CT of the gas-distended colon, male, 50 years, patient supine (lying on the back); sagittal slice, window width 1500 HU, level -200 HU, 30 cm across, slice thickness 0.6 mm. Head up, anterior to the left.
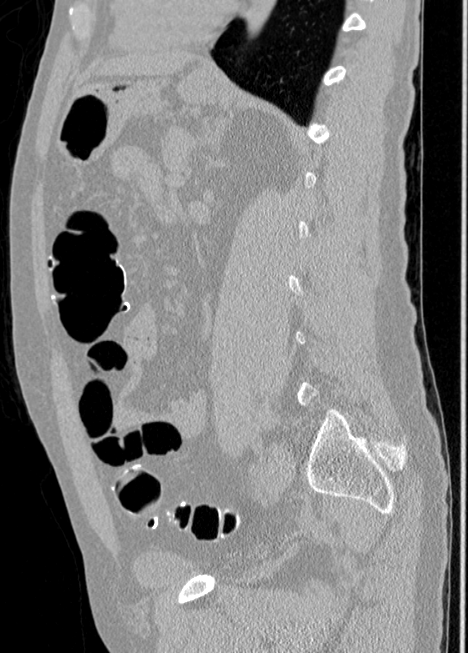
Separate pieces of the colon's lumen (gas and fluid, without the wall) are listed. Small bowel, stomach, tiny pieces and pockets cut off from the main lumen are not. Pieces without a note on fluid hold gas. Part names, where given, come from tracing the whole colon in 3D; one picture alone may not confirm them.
Boxes give (left top right bottom), outlines (x y x y ...) and points (x y), in pixels.
The plane lies 3 cm left of the midline. 5 separate pieces of colon lumen.
| Part | Place | Width | Content |
| --- | --- | --- | --- |
| transverse colon | (53 211 123 341) | 3.6 cm | gas-filled; some tagged residue lies along the wall |
| sigmoid colon | (119 473 159 511) | 1.7 cm | gas |
| sigmoid colon | (176 506 189 527) | 0.7 cm | gas |
| sigmoid colon | (192 506 217 538) | 1.6 cm | gas |
| sigmoid colon | (224 514 234 532) | 0.6 cm | gas, with bright residue at its wall |